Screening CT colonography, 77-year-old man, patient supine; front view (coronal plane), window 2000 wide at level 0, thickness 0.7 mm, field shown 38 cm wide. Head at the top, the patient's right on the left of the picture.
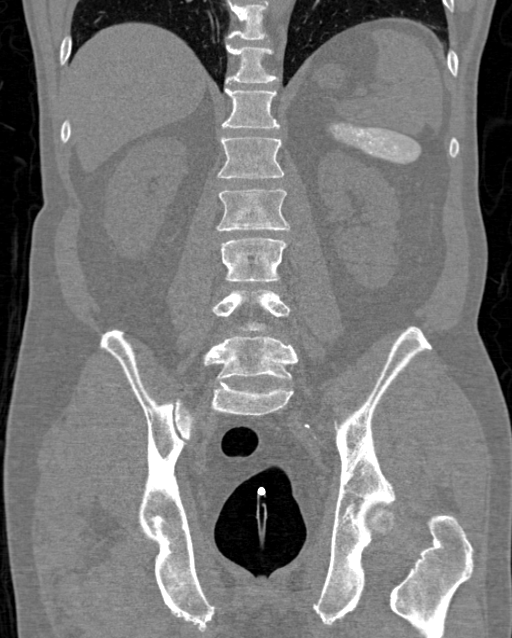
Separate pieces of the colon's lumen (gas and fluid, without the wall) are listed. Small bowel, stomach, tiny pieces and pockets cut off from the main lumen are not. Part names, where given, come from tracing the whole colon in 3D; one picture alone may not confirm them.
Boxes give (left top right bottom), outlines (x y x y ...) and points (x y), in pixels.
3 separate pieces of colon lumen.
| Part | Side | Place | Width | Content |
| --- | --- | --- | --- | --- |
| colonic loop | near the midline | (215 468 305 576) (without the non-lumen island at outline (260 485 262 485 266 490 266 497 264 498 262 496 260 499 262 502 264 501 267 504 268 512 266 522 266 536 263 550 259 546 256 519 254 517 256 509 256 490)) | 3.2 cm | gas-filled; some tagged residue lies along the wall |
| colonic loop | near the midline | (222 427 257 455) | 2.1 cm | no fluid |
| colonic loop | on the patient's left | (348 125 420 163) | 2.2 cm | fluid-filled, almost no gas, contrast-tagged, about 390 HU |